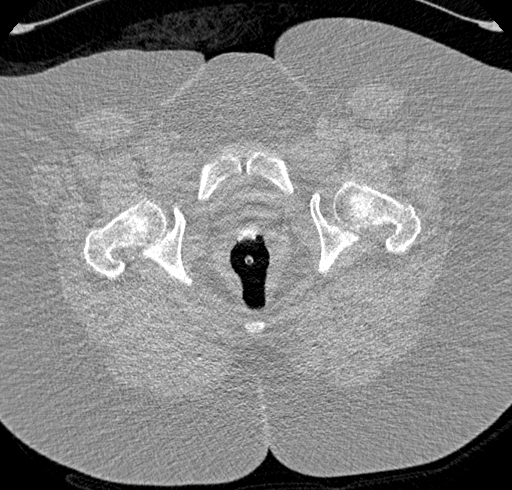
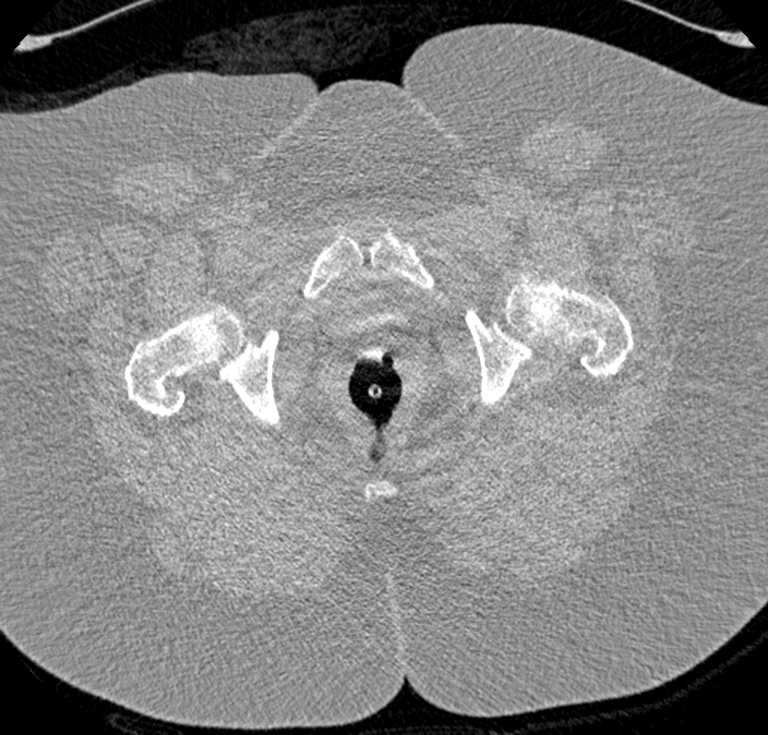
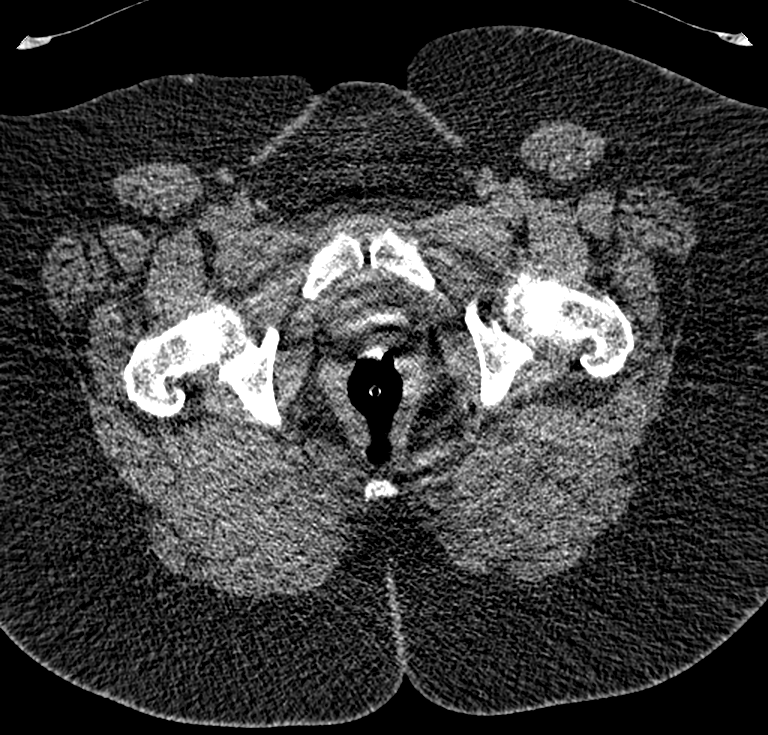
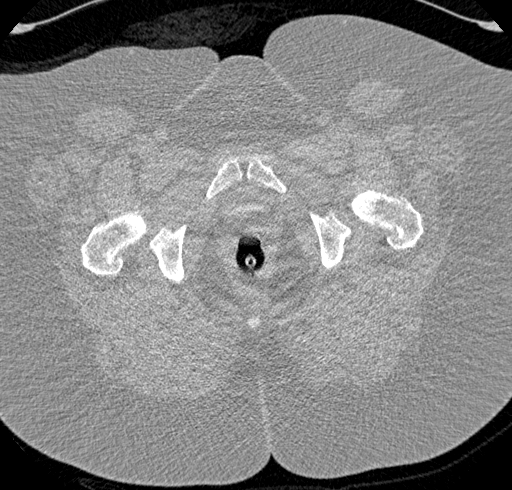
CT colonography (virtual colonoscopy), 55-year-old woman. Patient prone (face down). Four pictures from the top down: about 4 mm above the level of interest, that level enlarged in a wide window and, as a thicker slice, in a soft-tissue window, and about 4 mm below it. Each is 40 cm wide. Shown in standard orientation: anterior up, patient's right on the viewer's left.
Level: about 13 cm below the iliac crests.
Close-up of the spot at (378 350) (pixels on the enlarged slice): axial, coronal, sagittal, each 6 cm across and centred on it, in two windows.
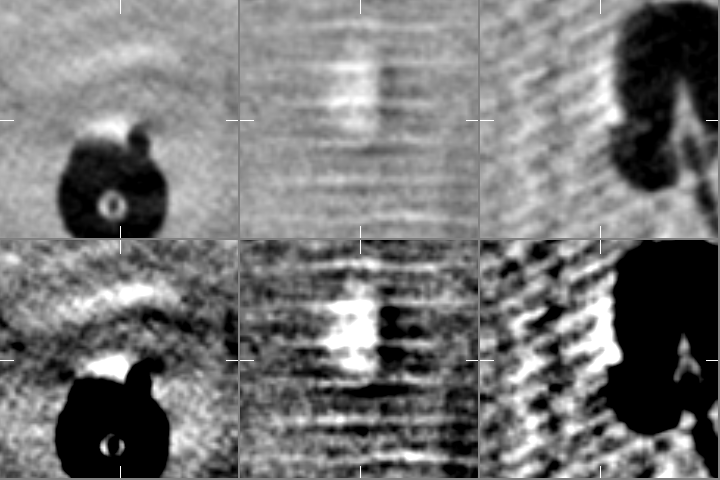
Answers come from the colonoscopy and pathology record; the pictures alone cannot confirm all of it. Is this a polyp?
Likely a fold or residue; no polyp is recorded here or elsewhere in this colon.